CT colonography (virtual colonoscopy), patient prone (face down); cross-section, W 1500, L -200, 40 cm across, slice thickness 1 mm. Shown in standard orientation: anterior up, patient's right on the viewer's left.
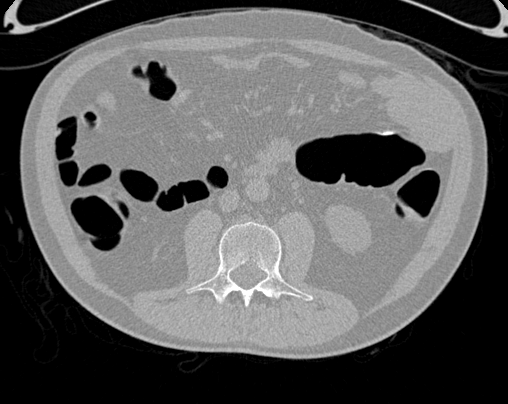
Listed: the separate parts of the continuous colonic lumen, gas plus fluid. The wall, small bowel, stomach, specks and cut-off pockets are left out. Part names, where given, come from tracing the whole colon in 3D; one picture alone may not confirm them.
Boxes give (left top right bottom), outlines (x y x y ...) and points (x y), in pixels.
Level: about 7 cm above the iliac crests. The open lumen of the colon shows in 4 places.
Ascending colon, on the patient's right, at outline (92 196 106 203 122 223 117 232 119 237 117 243 109 249 101 249 93 244 92 241 97 240 98 237 83 229 71 209 72 203 76 199 83 200): 2.6 cm wide, filled with gas. Transverse colon, on the patient's right, at outline (151 62 157 63 159 68 164 70 164 76 174 84 175 89 168 99 158 98 153 95 150 91 151 78 147 74 147 72 149 64): 1.7 cm wide, no fluid. Sigmoid colon, on the patient's left, at (296 134 424 186): 4.0 cm wide, gas-filled; some tagged residue lies along the wall. Descending colon, on the patient's left, at outline (424 171 433 171 436 173 439 182 432 205 427 214 423 216 410 206 398 192 405 184): 2.5 cm wide, filled with gas.